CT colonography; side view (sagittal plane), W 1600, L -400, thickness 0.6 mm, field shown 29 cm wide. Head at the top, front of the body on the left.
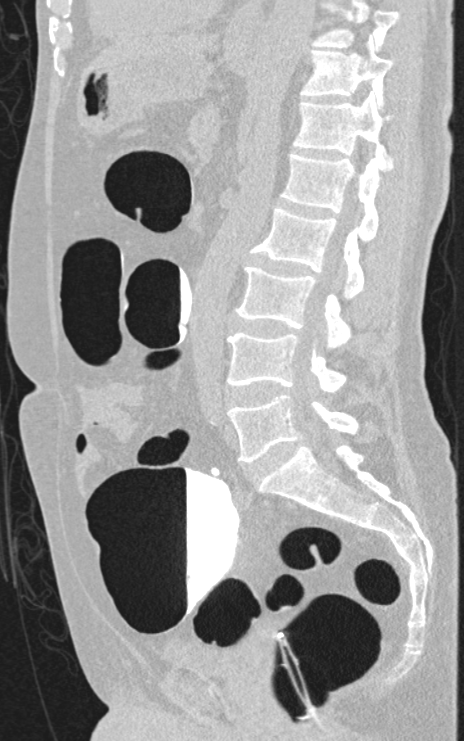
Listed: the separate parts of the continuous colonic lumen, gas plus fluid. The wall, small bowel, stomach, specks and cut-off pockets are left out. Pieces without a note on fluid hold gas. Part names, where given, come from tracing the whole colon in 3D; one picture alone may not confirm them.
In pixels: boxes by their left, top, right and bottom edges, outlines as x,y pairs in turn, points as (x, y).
Position: supine, as the fluid layers on the posterior side.
The plane lies in the midline. The open lumen of the colon shows in 10 places.
Loop of colon at (l=61, t=239, r=123, b=364): 3.6 cm wide, a trace of fluid. Loop of colon at (l=86, t=467, r=238, b=632): 8.3 cm wide, 30% of it is fluid, contrast-tagged, about 920 HU, up to 34 mm deep, fluid at (l=184, t=467, r=238, b=613). Loop of colon at (l=105, t=152, r=190, b=231): 3.7 cm wide. Loop of colon at (l=125, t=259, r=191, b=347): 3.9 cm wide, 15% of it is fluid, tagged (770 HU), up to 9 mm deep, fluid at (l=177, t=270, r=191, b=342). Loop of colon at (l=194, t=579, r=259, b=645): 3.0 cm wide. Loop of colon at (l=266, t=575, r=302, b=610): 1.7 cm wide. Rectum at outline (278,667,282,667,286,670,294,692,300,702,299,704,304,708,303,713,295,716,295,719,293,719,277,696,274,677): 1.1 cm wide. Loop of colon at (l=281, t=528, r=340, b=568): 1.7 cm wide. Rectum at outline (325,595,348,598,367,611,379,629,379,646,376,659,362,675,327,690,322,703,314,704,300,660,288,640,290,633,285,629,311,602): 5.2 cm wide. Loop of colon at (l=355, t=560, r=399, b=604): 2.4 cm wide.